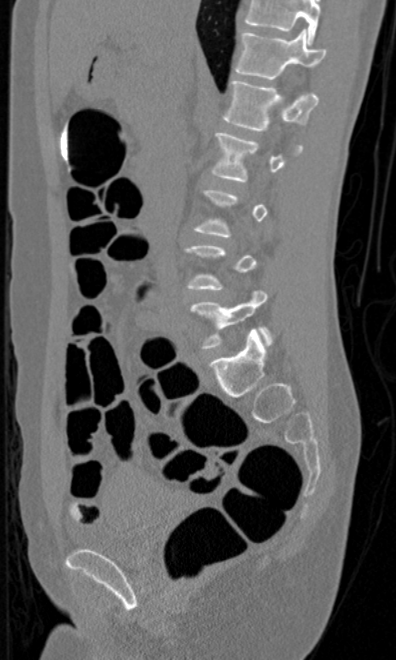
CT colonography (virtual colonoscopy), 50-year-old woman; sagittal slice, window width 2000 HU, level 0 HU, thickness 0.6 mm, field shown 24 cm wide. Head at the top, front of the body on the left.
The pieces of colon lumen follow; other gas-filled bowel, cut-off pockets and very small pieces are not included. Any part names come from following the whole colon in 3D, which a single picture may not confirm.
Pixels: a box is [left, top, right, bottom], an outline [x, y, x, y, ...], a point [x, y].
Position: prone, as the fluid layers on the anterior side.
The plane lies 2 cm right of the midline. Colon lumen: 4 pieces.
| Part | Place | Width | Content |
| --- | --- | --- | --- |
| transverse colon | [60, 109, 124, 185] | 3.4 cm | about 10% fluid, tagged bright, near 1200 HU, up to 7 mm deep, fluid at [60, 122, 70, 165] |
| rectum | outline [203, 508, 218, 511, 246, 547, 232, 557, 205, 563, 194, 575, 172, 576, 165, 559, 166, 544, 181, 523] | 3.1 cm | gas only |
| sigmoid colon | [183, 394, 246, 446] | 2.8 cm | filled with gas |
| upper rectum or lowest sigmoid colon | outline [264, 446, 281, 448, 291, 456, 300, 472, 301, 483, 293, 505, 282, 511, 284, 519, 278, 529, 263, 541, 255, 542, 231, 517, 223, 500, 232, 488, 252, 498, 262, 497, 240, 481, 239, 471, 250, 452] | 2.9 cm | filled with gas |